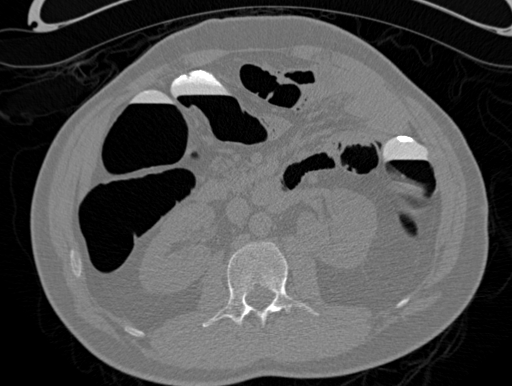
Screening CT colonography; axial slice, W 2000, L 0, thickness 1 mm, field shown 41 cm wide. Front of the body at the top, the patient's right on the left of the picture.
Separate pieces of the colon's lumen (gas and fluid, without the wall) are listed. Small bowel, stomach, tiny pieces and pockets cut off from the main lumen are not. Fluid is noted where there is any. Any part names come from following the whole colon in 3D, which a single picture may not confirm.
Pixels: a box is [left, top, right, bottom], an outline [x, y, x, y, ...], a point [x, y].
The fluid lies against the anterior wall of the bowel, so the patient is prone.
The slice lies about 8 cm above the top of the iliac crests. The open lumen of the colon shows in 5 places.
| Part | Side | Place | Width | Content |
| --- | --- | --- | --- | --- |
| right colic (hepatic) flexure | on the patient's right | outline [174, 169, 187, 170, 194, 177, 188, 194, 176, 199, 140, 235, 132, 233, 132, 247, 116, 268, 98, 269, 91, 260, 79, 219, 86, 196, 100, 184] | 4.8 cm | gas |
| transverse colon | on the patient's right | [102, 90, 187, 173] | 5.4 cm | fluid fills about 10%, tagged (450 HU), up to 12 mm deep, fluid at [129, 90, 173, 104] |
| transverse colon | on the patient's right | outline [195, 69, 203, 69, 216, 77, 236, 100, 240, 111, 255, 118, 265, 130, 263, 140, 252, 143, 222, 140, 213, 132, 209, 119, 198, 106, 193, 103, 186, 106, 178, 99, 180, 95, 174, 88, 175, 78] | 2.9 cm | about 35% fluid, contrast-tagged, about 740 HU, up to 22 mm deep, fluid at [174, 69, 230, 96] |
| descending colon | on the patient's left | outline [400, 135, 413, 138, 427, 149, 430, 159, 428, 164, 434, 179, 432, 191, 428, 192, 427, 185, 424, 182, 407, 176, 384, 160, 384, 142] | 2.7 cm | about 55% fluid, contrast-tagged, about 520 HU, up to 22 mm deep, fluid at [384, 135, 430, 162] |
| descending colon | on the patient's left | [402, 219, 415, 232] | 0.5 cm | gas |